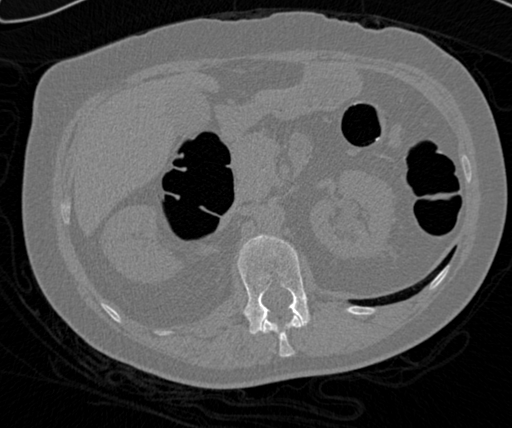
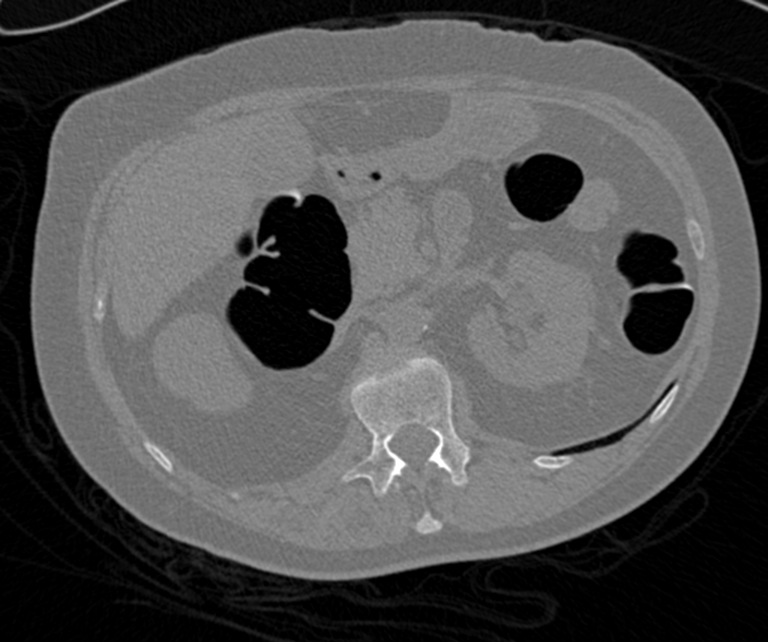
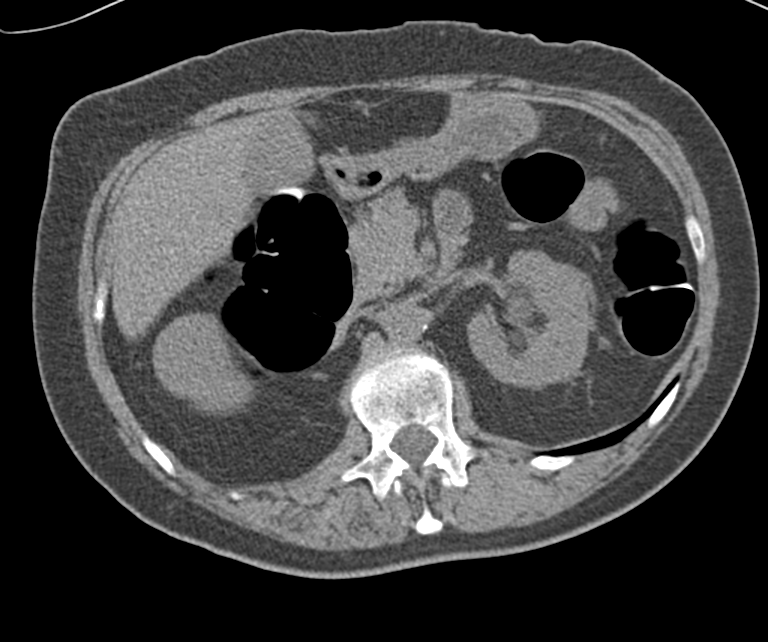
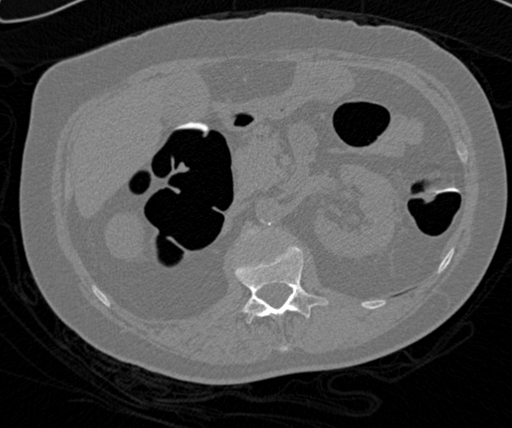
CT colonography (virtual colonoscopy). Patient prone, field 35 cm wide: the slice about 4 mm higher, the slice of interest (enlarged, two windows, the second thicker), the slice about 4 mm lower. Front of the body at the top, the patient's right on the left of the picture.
The slice lies about 11 cm above the iliac crests.
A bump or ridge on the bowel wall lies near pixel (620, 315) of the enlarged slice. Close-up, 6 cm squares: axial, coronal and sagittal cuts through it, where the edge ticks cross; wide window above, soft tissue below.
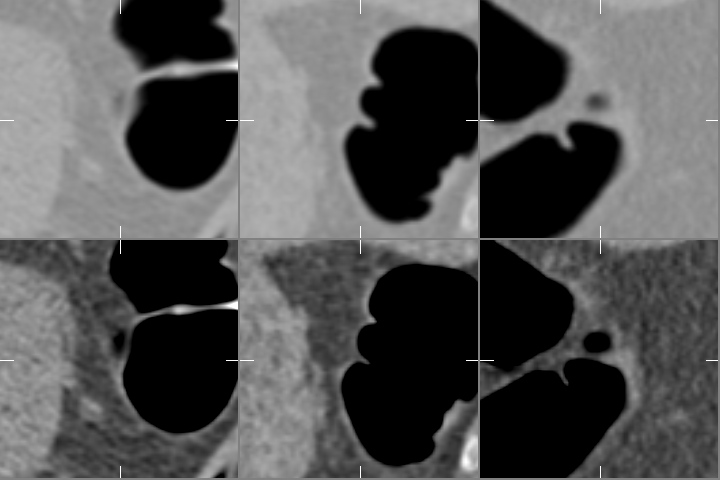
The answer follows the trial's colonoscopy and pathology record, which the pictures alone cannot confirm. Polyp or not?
Likely a fold or residue; no polyp is recorded here or elsewhere in this colon.